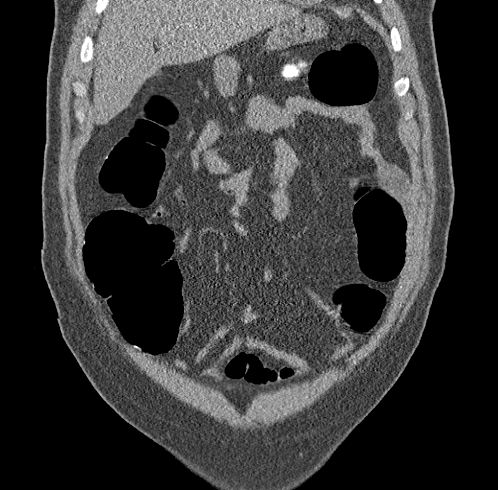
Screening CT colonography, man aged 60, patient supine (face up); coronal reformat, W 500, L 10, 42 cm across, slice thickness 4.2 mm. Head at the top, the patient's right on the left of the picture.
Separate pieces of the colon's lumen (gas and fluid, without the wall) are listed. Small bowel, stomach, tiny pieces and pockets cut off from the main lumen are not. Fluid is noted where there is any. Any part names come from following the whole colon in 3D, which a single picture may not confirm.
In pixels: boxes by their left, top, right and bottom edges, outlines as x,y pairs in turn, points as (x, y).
Colon lumen: 7 pieces.
1. Cecum near the ascending colon, on the patient's right: (l=84, t=211, r=182, b=353); 6.3 cm wide.
2. Transverse colon near the right colic (hepatic) flexure, on the patient's right: (l=100, t=138, r=163, b=205); 4.4 cm wide.
3. Transverse colon running into the right colic (hepatic) flexure, on the patient's right: outline (142,120,156,125,165,131,165,139,162,145,159,145,141,136,132,134,133,131,138,128,138,124); 1.4 cm wide.
4. Right colic (hepatic) flexure, on the patient's right: (l=148, t=99, r=175, b=122); 1.7 cm wide.
5. Splenic flexure, on the patient's left: (l=309, t=45, r=376, b=104); 4.4 cm wide.
6. Sigmoid colon, on the patient's left: (l=337, t=286, r=384, b=329); 3.1 cm wide.
7. Sigmoid colon, on the patient's left: (l=354, t=191, r=405, b=280); 4.0 cm wide.